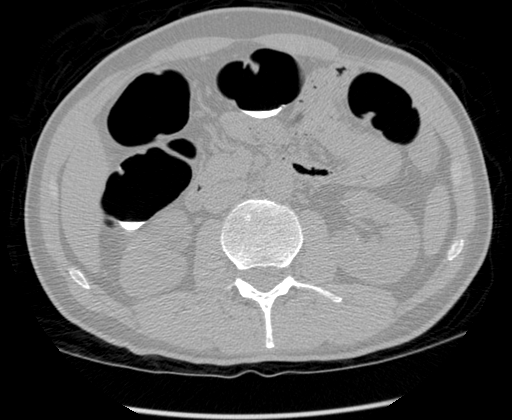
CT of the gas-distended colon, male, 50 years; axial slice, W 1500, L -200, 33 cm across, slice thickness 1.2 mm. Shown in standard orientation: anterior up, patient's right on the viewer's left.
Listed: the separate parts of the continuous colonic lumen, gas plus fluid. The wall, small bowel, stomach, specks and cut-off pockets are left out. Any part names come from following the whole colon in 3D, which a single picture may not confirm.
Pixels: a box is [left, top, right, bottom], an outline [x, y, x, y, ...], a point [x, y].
Position: supine (lying on the back), as the fluid layers on the posterior side.
The slice lies about 7 cm above the iliac crests. The open lumen of the colon shows in 5 places.
1. Ascending colon near the right colic (hepatic) flexure, on the patient's right: outline [152, 148, 186, 163, 191, 175, 174, 199, 137, 228, 126, 229, 103, 207, 106, 184, 113, 173, 120, 176, 125, 173, 121, 166, 125, 160, 144, 155]; 3.6 cm wide; about 5% fluid, tagged bright, near 1750 HU, up to 7 mm deep, fluid at [119, 220, 144, 229].
2. Transverse colon near the right colic (hepatic) flexure, on the patient's right: [108, 71, 189, 145]; 3.8 cm wide; gas-filled, no fluid.
3. Right colic (hepatic) flexure, on the patient's right: [169, 139, 195, 157]; 0.9 cm wide; no fluid.
4. Transverse colon, near the midline: [218, 49, 298, 117]; 2.9 cm wide; about 5% fluid, tagged (1750 HU), fluid at [243, 104, 283, 117].
5. Descending colon, on the patient's left: outline [366, 73, 382, 76, 408, 95, 410, 107, 416, 110, 418, 118, 416, 132, 408, 142, 393, 141, 375, 127, 372, 119, 376, 113, 373, 110, 361, 113, 360, 116, 352, 111, 348, 95, 350, 86, 358, 76]; 2.5 cm wide; gas only.
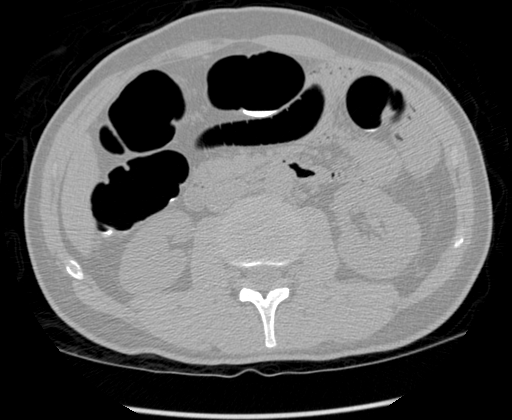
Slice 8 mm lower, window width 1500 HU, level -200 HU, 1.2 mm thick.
The open lumen of the colon shows in 5 places.
1. Ascending colon near the right colic (hepatic) flexure, on the patient's right: outline [167, 150, 182, 155, 188, 167, 186, 177, 178, 183, 177, 194, 162, 208, 134, 221, 125, 232, 101, 234, 99, 225, 105, 232, 116, 228, 98, 221, 93, 213, 91, 199, 97, 185, 107, 185, 109, 174, 118, 167, 129, 171, 128, 161]; 3.3 cm wide; under 5% fluid, contrast-tagged, about 300 HU, up to 5 mm deep, fluid at [101, 229, 119, 235].
2. Transverse colon, on the patient's right: outline [103, 127, 107, 128, 119, 143, 123, 150, 121, 153, 110, 151, 102, 144, 100, 139, 100, 131]; 0.9 cm wide; gas only.
3. Transverse colon near the right colic (hepatic) flexure, on the patient's right: [109, 70, 184, 151]; 3.8 cm wide; no fluid.
4. Transverse colon, near the midline: [208, 52, 303, 116]; 3.8 cm wide; fluid fills about 5%, tagged bright, near 1290 HU, up to 7 mm deep, fluid at [240, 107, 274, 116].
5. Descending colon, on the patient's left: [347, 76, 402, 128]; 2.5 cm wide; gas-filled, no fluid.
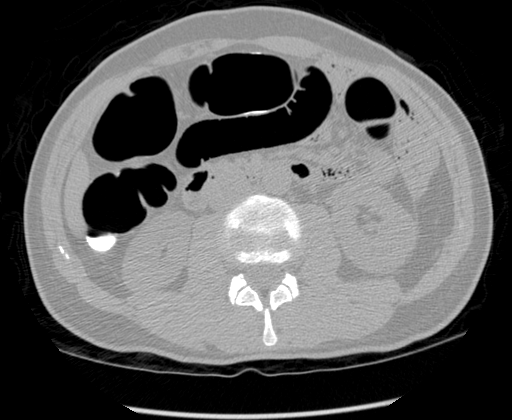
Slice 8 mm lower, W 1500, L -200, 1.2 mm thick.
Colon lumen: 5 pieces.
1. Ascending colon near the right colic (hepatic) flexure, on the patient's right: outline [151, 164, 166, 168, 174, 176, 172, 189, 161, 185, 166, 195, 164, 203, 151, 205, 138, 190, 137, 196, 145, 211, 143, 219, 117, 232, 109, 249, 100, 252, 92, 248, 87, 237, 94, 229, 83, 212, 84, 196, 90, 185, 105, 174, 117, 178, 122, 170, 144, 169]; 3.7 cm wide; fluid fills about 10%, tagged (1230 HU), up to 14 mm deep, fluid at [87, 231, 116, 252].
2. Transverse colon near the right colic (hepatic) flexure, on the patient's right: [93, 77, 176, 160]; 4.0 cm wide; filled with gas.
3. Transverse colon, near the midline: [189, 54, 292, 115]; 3.8 cm wide; a little fluid, tagged (480 HU), up to 3 mm deep, fluid at [248, 110, 263, 114].
4. Descending colon, on the patient's left: [346, 78, 394, 120]; 2.6 cm wide; gas only.
5. Descending colon, on the patient's left: [368, 125, 387, 137]; 0.8 cm wide; no fluid.